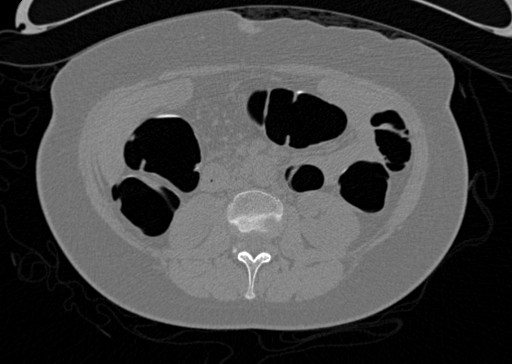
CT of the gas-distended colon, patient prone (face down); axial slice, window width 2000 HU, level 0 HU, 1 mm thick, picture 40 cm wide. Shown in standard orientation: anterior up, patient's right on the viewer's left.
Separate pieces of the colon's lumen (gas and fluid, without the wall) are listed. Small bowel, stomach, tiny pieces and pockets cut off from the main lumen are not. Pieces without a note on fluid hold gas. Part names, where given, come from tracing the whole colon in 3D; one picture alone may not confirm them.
Pixels: a box is [left, top, right, bottom], an outline [x, y, x, y, ...], a point [x, y].
Height: about 7 cm above the top of the iliac crests. The open lumen of the colon shows in 5 places.
Ascending colon near the hepatic flexure, on the patient's right, at outline [127, 178, 141, 181, 167, 201, 169, 200, 163, 188, 177, 197, 179, 201, 177, 207, 169, 206, 172, 216, 163, 232, 156, 235, 146, 234, 122, 212, 121, 198, 119, 196, 114, 199, 112, 189]: 3.0 cm wide. Transverse colon running into the hepatic flexure, on the patient's right, at [124, 118, 199, 191]: 4.2 cm wide, gas, with bright residue at its wall. Transverse colon, near the midline, at [248, 91, 266, 123]: 1.2 cm wide. Transverse colon, on the patient's left, at [265, 89, 346, 147]: 3.6 cm wide. Descending colon, on the patient's left, at [339, 161, 388, 211]: 3.4 cm wide.